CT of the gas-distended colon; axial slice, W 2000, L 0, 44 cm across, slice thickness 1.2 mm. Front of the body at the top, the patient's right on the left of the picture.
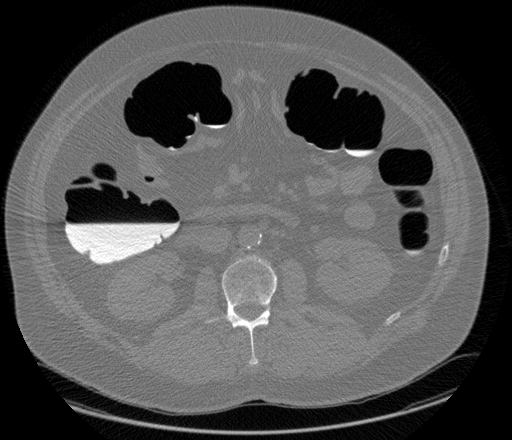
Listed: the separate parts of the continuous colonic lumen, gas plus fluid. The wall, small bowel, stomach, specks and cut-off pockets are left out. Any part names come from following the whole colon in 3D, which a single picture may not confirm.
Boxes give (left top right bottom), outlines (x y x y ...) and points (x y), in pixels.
The fluid lies against the back wall of the bowel, so the patient is supine.
The slice lies about 7 cm above the top of the iliac crests. The open lumen of the colon shows in 7 places.
| Part | Side | Place | Width | Content |
| --- | --- | --- | --- | --- |
| colonic loop | on the patient's right | (66 184 178 264) | 5.8 cm | about 55% fluid, tagged bright, near 860 HU, up to 39 mm deep, fluid at (67 220 177 264) |
| colonic loop | on the patient's right | (93 164 114 179) | 1.2 cm | gas-filled, no fluid |
| colonic loop | on the patient's right | (125 62 231 147) | 4.9 cm | a little fluid, contrast-tagged, about 750 HU, up to 4 mm deep, fluid at (208 124 224 128) |
| colonic loop | on the patient's left | (285 69 383 156) | 4.8 cm | under 5% fluid, tagged (890 HU), up to 9 mm deep, fluid at (339 147 372 156) |
| colonic loop | on the patient's left | (379 149 431 184) | 3.0 cm | gas-filled, no fluid |
| colonic loop | on the patient's left | (398 191 420 205) | 0.8 cm | filled with gas |
| colonic loop | on the patient's left | (400 213 426 254) | 2.0 cm | fluid fills about 10%, contrast-tagged, about 310 HU, up to 6 mm deep, fluid at (407 248 419 254) |
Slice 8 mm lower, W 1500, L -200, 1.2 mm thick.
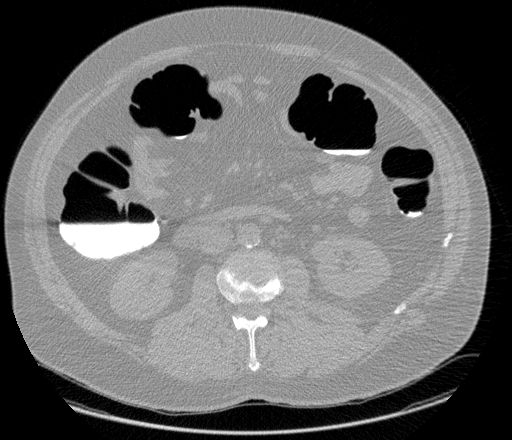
7 separate pieces of colon lumen.
| Part | Side | Place | Width | Content |
| --- | --- | --- | --- | --- |
| colonic loop | on the patient's right | outline (74 172 108 189 103 195 115 203 119 215 123 207 125 221 130 220 130 204 149 211 155 221 155 240 111 259 86 257 69 245 63 239 62 214 67 203 63 191) | 5.0 cm | about 60% fluid, tagged (890 HU), up to 35 mm deep, fluid at (63 219 155 259) |
| colonic loop | on the patient's right | outline (95 152 105 155 124 169 128 177 127 186 117 186 86 173 79 168 79 165 91 153) | 2.0 cm | gas-filled, no fluid |
| colonic loop | on the patient's right | (109 148 129 164) | 0.7 cm | filled with gas |
| colonic loop | on the patient's right | (130 65 221 135) | 4.4 cm | gas-filled; some tagged residue lies along the wall |
| colonic loop | on the patient's left | (289 74 376 155) | 4.9 cm | about 5% fluid, tagged (860 HU), up to 7 mm deep, fluid at (324 148 369 155) |
| colonic loop | on the patient's left | (382 147 432 178) | 2.5 cm | filled with gas |
| colonic loop | on the patient's left | (394 181 427 212) | 2.0 cm | gas, with bright residue at its wall |
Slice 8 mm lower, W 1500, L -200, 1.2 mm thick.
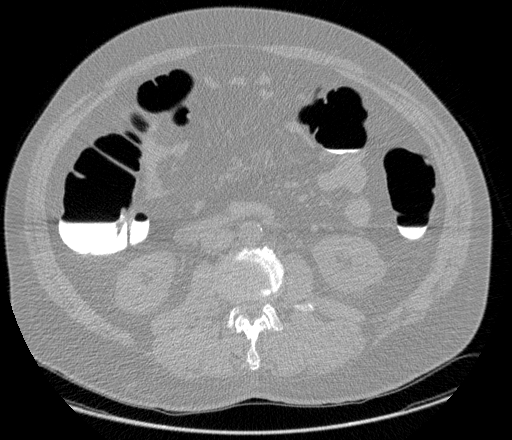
The open lumen of the colon shows in 7 places.
| Part | Side | Place | Width | Content |
| --- | --- | --- | --- | --- |
| colonic loop | on the patient's right | (61 148 134 254) | 4.8 cm | fluid fills about 30%, tagged bright, near 900 HU, up to 31 mm deep, fluid at (61 219 119 254) |
| colonic loop | on the patient's right | outline (113 134 121 136 138 149 140 154 136 159 138 169 135 170 121 162 103 151 95 144 98 139) | 1.9 cm | gas only |
| colonic loop | on the patient's right | (134 214 147 243) | 1.2 cm | 90% of it is fluid, tagged bright, near 920 HU, up to 21 mm deep, fluid at (134 219 147 243) |
| colonic loop | on the patient's right | (138 70 191 111) | 2.4 cm | filled with gas |
| colonic loop | on the patient's right | (174 108 187 123) | 1.0 cm | gas only |
| colonic loop | on the patient's left | (299 87 366 153) | 3.7 cm | about 5% fluid, tagged bright, near 640 HU, up to 6 mm deep, fluid at (326 147 360 153) |
| colonic loop | on the patient's left | (384 149 434 239) | 3.8 cm | about 10% fluid, contrast-tagged, about 920 HU, up to 14 mm deep, fluid at (399 224 425 239) |